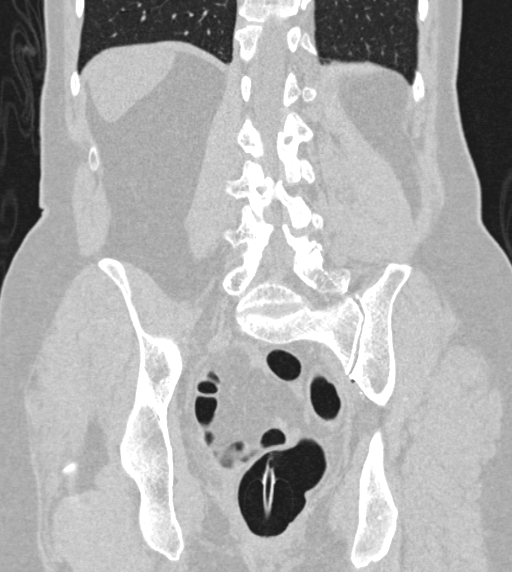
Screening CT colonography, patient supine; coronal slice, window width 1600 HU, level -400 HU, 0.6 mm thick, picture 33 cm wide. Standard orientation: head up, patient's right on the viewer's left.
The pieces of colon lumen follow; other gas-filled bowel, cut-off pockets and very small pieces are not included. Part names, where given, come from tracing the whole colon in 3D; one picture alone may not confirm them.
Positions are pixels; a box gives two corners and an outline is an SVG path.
Colon lumen: 3 pieces.
1. Rectum, near the midline: outline M305 440L320 447L324 460L321 476L303 492V506L280 533H254L239 503L243 477L269 454L259 480L267 519L278 479L269 464L277 454L273 452L292 449Z; 2.8 cm wide; no fluid.
2. Colon, near the midline: x1=267 y1=350 x2=300 y2=379; 1.6 cm wide; gas only.
3. Colon, on the patient's left: x1=311 y1=378 x2=339 y2=417; 1.6 cm wide; no fluid.